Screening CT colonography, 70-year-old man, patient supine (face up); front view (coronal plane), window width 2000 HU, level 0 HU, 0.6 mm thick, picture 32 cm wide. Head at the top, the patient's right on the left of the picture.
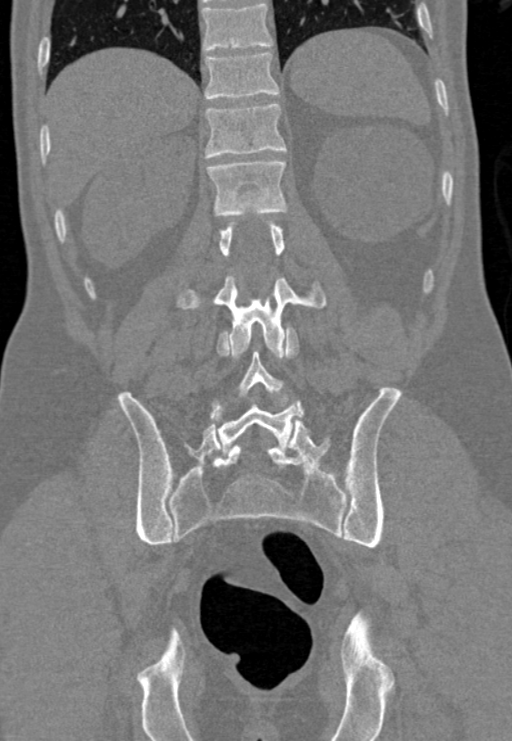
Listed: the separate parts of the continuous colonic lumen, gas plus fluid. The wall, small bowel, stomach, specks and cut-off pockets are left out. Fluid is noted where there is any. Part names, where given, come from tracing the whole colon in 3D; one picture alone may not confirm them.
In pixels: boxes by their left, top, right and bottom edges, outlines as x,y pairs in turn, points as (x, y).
2 separate pieces of colon lumen.
Colon, across the midline, at outline (217,575,230,586,276,598,304,620,309,629,311,644,307,658,270,689,247,680,237,668,241,656,236,651,226,653,217,648,203,630,203,588,207,580): 4.4 cm wide. Colon, on the patient's left, at outline (277,533,293,534,304,542,320,569,322,587,313,603,307,603,291,590,265,553,264,539): 2.3 cm wide.